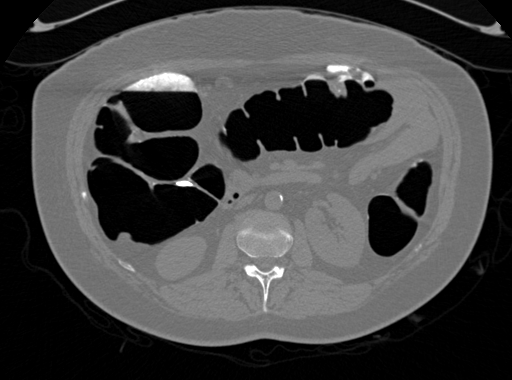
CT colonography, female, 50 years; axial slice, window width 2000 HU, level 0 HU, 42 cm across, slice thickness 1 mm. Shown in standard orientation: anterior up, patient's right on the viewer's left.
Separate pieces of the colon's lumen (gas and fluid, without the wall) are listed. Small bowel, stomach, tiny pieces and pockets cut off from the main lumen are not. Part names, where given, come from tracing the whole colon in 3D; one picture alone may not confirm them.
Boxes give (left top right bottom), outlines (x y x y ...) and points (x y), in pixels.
Patient prone (lying on the front): fluid settles along the front wall.
Level: about 9 cm above the iliac crests. The open lumen of the colon shows in 7 places.
Right colic (hepatic) flexure running into the ascending colon, on the patient's right, at outline (98 158 132 171 152 193 156 185 175 186 177 181 188 180 217 203 202 220 196 218 160 241 136 241 128 231 120 231 111 239 100 223 98 205 88 184 88 171 98 166 92 164): 4.5 cm wide, a little fluid, contrast-tagged, about 2520 HU, up to 6 mm deep, fluid at (176 180 192 186). Transverse colon, on the patient's right, at outline (103 107 123 120 129 131 125 144 142 143 154 138 189 137 197 146 194 163 180 177 159 179 118 155 102 152 96 146 95 131 104 127 96 123): 3.4 cm wide, gas only. Transverse colon, on the patient's right, at (108 72 201 131): 4.7 cm wide, 30% of it is fluid, tagged (840 HU), up to 17 mm deep, fluid at (125 72 195 92). Transverse colon running into the right colic (hepatic) flexure, on the patient's right, at outline (206 165 214 166 221 173 224 188 223 194 220 198 218 198 207 189 198 184 191 177 196 171): 2.0 cm wide, filled with gas. Transverse colon, on the patient's left, at outline (344 66 350 73 365 72 371 76 373 85 359 83 364 92 384 91 392 99 387 119 370 126 362 139 338 146 335 138 333 144 327 145 318 132 321 147 310 151 301 148 295 135 295 149 290 150 268 150 257 138 259 152 249 159 235 156 222 140 220 134 227 135 225 126 233 111 240 109 246 118 250 117 244 105 254 95 271 91 280 101 280 89 300 87 306 97 308 76 322 76 329 92 337 99 345 99 348 90): 3.6 cm wide, 5% of it is fluid, tagged (560 HU), up to 16 mm deep, fluid at (344 66 372 84) and (307 75 324 81). Descending colon, on the patient's left, at (368 196 416 255): 3.4 cm wide, no fluid. Descending colon, on the patient's left, at outline (420 163 426 163 431 173 430 183 427 186 425 194 423 211 421 214 418 214 399 197 397 188 409 171 416 168): 2.2 cm wide, gas only.